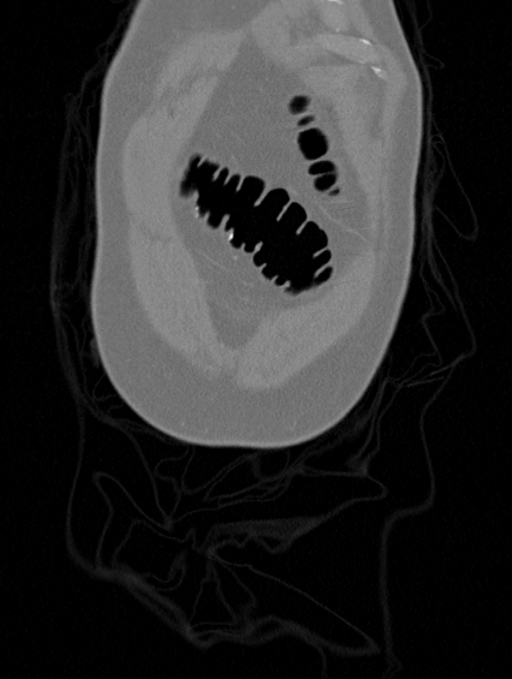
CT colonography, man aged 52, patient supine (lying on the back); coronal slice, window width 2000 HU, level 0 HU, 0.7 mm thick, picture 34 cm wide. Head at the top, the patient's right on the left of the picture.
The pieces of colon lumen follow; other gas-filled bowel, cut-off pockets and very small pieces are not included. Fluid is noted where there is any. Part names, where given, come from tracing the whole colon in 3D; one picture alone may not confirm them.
Boxes give (left top right bottom), outlines (x y x y ...) and points (x y), in pixels.
The open lumen of the colon shows in 5 places.
| Part | Side | Place | Width |
| --- | --- | --- | --- |
| transverse colon near the hepatic flexure | across the midline | outline (196 157 197 167 204 162 217 167 212 181 225 168 224 185 238 175 236 192 247 177 261 180 254 207 270 191 284 190 288 200 275 219 299 204 305 218 296 235 313 222 326 244 312 257 326 250 330 255 312 278 330 268 328 277 296 291 288 289 289 279 277 284 278 274 267 277 262 272 267 263 254 261 263 242 251 251 245 242 236 247 234 227 226 229 230 214 210 224 209 210 200 211 199 191 183 189) | 2.9 cm |
| transverse colon | on the patient's left | (291 97 305 110) | 0.6 cm |
| transverse colon | on the patient's left | (299 129 326 158) | 1.6 cm |
| transverse colon | on the patient's left | (309 161 333 173) | 0.8 cm |
| transverse colon | on the patient's left | (315 174 334 189) | 0.8 cm |